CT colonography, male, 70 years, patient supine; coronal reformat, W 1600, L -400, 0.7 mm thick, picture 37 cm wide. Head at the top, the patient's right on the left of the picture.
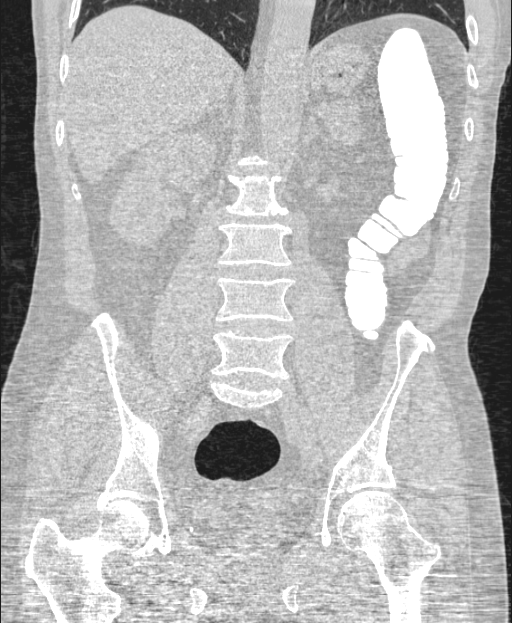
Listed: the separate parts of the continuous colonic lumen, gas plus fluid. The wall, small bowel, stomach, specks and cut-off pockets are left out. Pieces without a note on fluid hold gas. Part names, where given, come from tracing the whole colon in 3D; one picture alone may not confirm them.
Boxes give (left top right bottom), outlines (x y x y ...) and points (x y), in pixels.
The open lumen of the colon shows in 2 places.
Sigmoid colon near the rectum, near the midline, at (195 421 279 479): 4.1 cm wide. Descending colon near the splenic flexure, on the patient's left, at outline (401 28 416 31 425 51 442 104 446 160 441 191 425 221 412 235 398 237 386 252 375 253 383 268 381 280 386 303 382 321 371 329 377 336 370 338 363 334 366 328 353 324 346 303 346 276 352 258 348 241 357 238 363 224 380 212 385 198 402 191 402 183 397 181 402 156 392 146 378 76 383 50): 4.0 cm wide, filled with fluid, tagged bright, near 1210 HU.